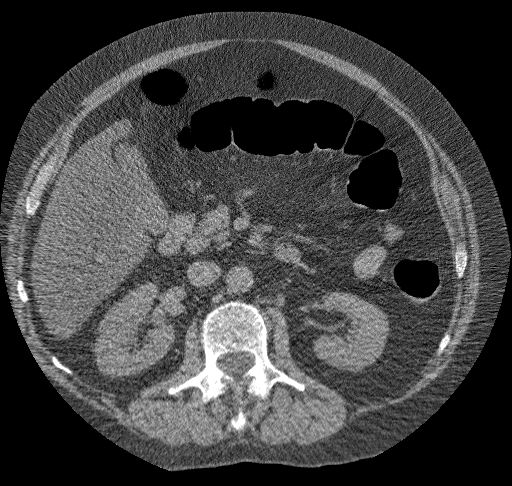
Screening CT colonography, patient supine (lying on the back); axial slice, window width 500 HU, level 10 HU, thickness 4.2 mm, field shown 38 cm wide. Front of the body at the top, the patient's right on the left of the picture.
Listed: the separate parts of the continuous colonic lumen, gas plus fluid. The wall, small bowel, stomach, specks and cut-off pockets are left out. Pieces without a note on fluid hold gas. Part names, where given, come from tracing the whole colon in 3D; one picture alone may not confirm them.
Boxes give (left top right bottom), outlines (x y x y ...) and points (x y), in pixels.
The slice lies about 9 cm above the iliac crests. 4 separate pieces of colon lumen.
| Part | Side | Place | Width |
| --- | --- | --- | --- |
| loop of colon | across the midline | (191 99 351 154) | 3.7 cm |
| loop of colon | on the patient's left | (345 123 383 153) | 2.0 cm |
| loop of colon | on the patient's left | (348 151 400 207) | 2.8 cm |
| loop of colon | on the patient's left | (395 261 437 295) | 2.4 cm |